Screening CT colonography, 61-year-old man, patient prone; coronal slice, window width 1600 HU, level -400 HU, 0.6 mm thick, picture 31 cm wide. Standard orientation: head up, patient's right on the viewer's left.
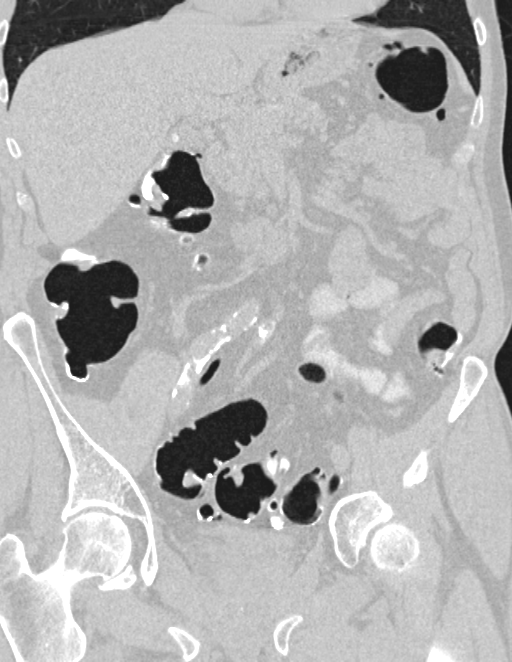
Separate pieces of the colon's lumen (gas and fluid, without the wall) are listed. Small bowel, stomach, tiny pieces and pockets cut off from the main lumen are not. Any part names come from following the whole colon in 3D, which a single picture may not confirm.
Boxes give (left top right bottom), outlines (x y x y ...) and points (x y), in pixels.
8 separate pieces of colon lumen.
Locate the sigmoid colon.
On the patient's right, outline (249 400 259 403 265 411 260 432 250 433 246 445 234 440 239 450 228 460 214 456 216 468 204 478 192 468 185 469 181 486 190 489 200 485 193 498 162 488 163 479 157 469 159 449 178 437 182 429 194 431 199 419 229 404), 2.4 cm wide, gas, with bright residue at its wall; near the midline, outline (249 464 258 464 266 478 271 480 274 489 269 496 259 499 259 507 256 512 247 512 243 519 222 509 216 498 216 484 218 475 227 467 228 471 222 475 222 478 231 477 234 486 240 487 245 476 242 469), 1.8 cm wide, gas-filled, no fluid; near the midline, (266 459 287 471), 0.7 cm wide, filled with fluid, contrast-tagged, about 510 HU; near the midline, outline (307 474 309 475 308 478 317 485 318 489 318 493 315 494 315 509 312 516 305 520 306 522 293 521 284 511 284 504 287 503 288 497 294 487 301 481 304 475), 1.8 cm wide, gas-filled, no fluid.
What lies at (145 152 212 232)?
Transverse colon running into the hepatic flexure, 2.3 cm wide, fluid fills about 5%, tagged bright, near 1220 HU, fluid at (145 175 155 189).
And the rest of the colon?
Ascending colon, on the patient's right, outline (111 261 125 264 137 279 136 295 109 296 114 309 122 304 134 305 134 328 112 356 104 361 86 362 84 377 78 377 71 372 66 356 70 348 57 324 68 313 69 302 51 301 45 281 58 264 85 272), 3.6 cm wide, gas, with bright residue at its wall.
Left colic (splenic) flexure, on the patient's left, (377 48 446 111), 3.3 cm wide, no fluid.
Junction of the sigmoid and descending colon, on the patient's left, (419 324 455 349), 1.4 cm wide, gas-filled, no fluid.